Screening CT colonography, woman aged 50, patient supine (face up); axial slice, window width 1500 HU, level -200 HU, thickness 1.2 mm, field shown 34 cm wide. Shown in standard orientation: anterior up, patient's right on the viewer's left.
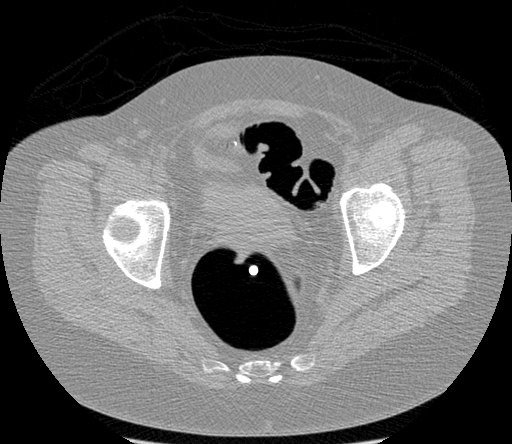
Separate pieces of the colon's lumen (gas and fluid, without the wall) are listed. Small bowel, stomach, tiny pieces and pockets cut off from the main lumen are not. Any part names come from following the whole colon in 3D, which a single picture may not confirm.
In pixels: boxes by their left, top, right and bottom edges, outlines as x,y pairs in turn, points as (x, y).
Level: about 11 cm below the iliac crests. The open lumen of the colon shows in 2 places.
1. Rectum near the sigmoid colon, near the midline: (l=192, t=249, r=294, b=349); 5.4 cm wide; gas-filled; some tagged residue lies along the wall.
2. Sigmoid colon, near the midline: outline (272,122,290,128,301,147,301,154,289,163,291,167,301,169,290,190,293,197,305,180,317,196,321,194,320,187,310,176,310,166,315,160,327,162,333,168,326,198,312,202,310,208,298,207,267,185,266,180,272,173,259,169,266,156,263,152,270,149,267,143,258,142,254,151,250,152,244,140,241,141,247,128); 2.0 cm wide; filled with gas.